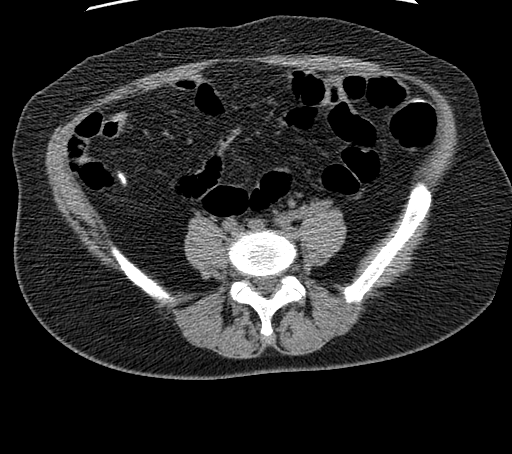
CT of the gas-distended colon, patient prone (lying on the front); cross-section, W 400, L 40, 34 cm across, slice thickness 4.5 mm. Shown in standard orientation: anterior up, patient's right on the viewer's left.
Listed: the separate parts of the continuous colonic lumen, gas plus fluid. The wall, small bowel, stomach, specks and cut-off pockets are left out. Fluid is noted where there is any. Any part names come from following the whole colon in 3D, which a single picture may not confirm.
Positions are pixels; a box gives two corners and an outline is an SVG path.
Level: about 1 cm below the iliac crests. The open lumen of the colon shows in one place.
1. Loop of colon, on the patient's left: x1=392 y1=104 x2=434 y2=146; 2.1 cm wide.
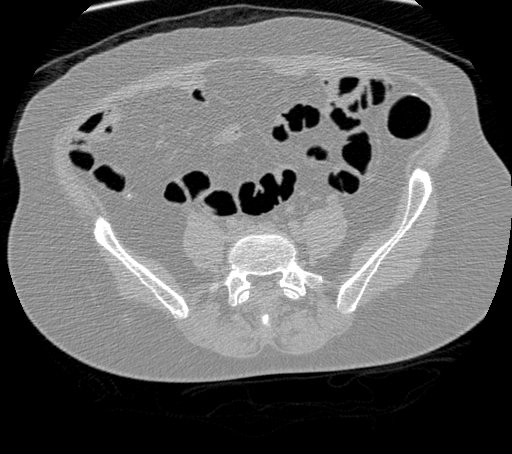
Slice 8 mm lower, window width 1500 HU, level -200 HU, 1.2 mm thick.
Colon lumen: one piece.
1. Loop of colon, on the patient's left: x1=388 y1=96 x2=429 y2=138; 2.5 cm wide.
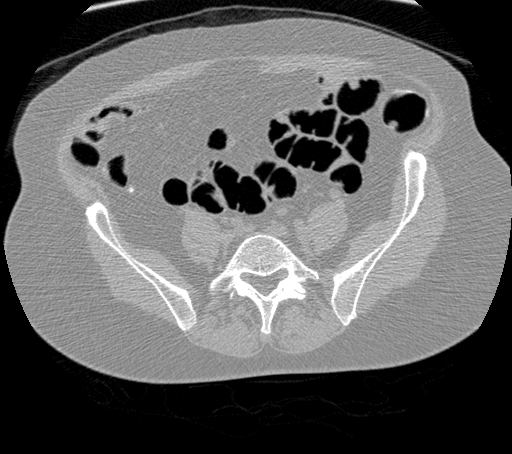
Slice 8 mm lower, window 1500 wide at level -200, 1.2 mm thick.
Colon lumen: one piece.
1. Loop of colon, on the patient's left: x1=384 y1=94 x2=424 y2=130; 1.9 cm wide.